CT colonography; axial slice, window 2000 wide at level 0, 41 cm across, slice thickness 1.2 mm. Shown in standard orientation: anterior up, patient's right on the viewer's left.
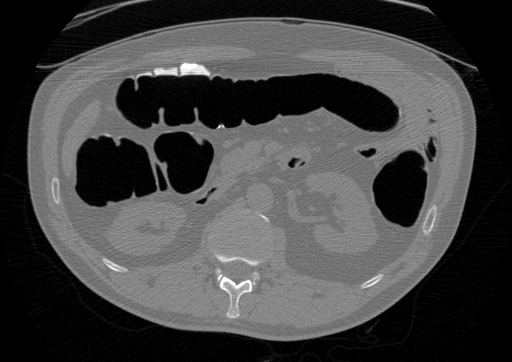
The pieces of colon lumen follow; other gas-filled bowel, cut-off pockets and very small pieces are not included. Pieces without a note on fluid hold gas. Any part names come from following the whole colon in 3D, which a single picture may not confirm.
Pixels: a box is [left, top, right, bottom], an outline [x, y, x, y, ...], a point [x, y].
The fluid lies against the anterior wall of the bowel, so the patient is prone (face down).
Level: about 11 cm above the iliac crests. Colon lumen: 5 pieces.
| Part | Side | Place | Width | Content |
| --- | --- | --- | --- | --- |
| ascending colon near the right colic (hepatic) flexure | on the patient's right | [76, 136, 155, 205] | 4.5 cm | gas |
| transverse colon | across the midline | outline [183, 63, 201, 65, 233, 83, 309, 74, 344, 78, 387, 97, 397, 109, 396, 120, 384, 130, 365, 129, 322, 105, 299, 114, 279, 112, 256, 124, 242, 118, 235, 126, 220, 122, 214, 128, 199, 119, 196, 106, 192, 109, 193, 121, 175, 125, 166, 123, 163, 106, 157, 110, 157, 122, 152, 121, 147, 127, 125, 116, 118, 107, 117, 95, 126, 79, 133, 81, 137, 91, 138, 74, 176, 68] | 3.6 cm | 5% of it is fluid, contrast-tagged, about 770 HU, fluid at [138, 63, 219, 79] |
| right colic (hepatic) flexure | on the patient's right | [154, 132, 212, 193] | 3.3 cm | gas |
| right colic (hepatic) flexure | on the patient's right | [157, 166, 166, 190] | 0.5 cm | gas |
| descending colon | on the patient's left | [373, 151, 426, 226] | 4.1 cm | gas |
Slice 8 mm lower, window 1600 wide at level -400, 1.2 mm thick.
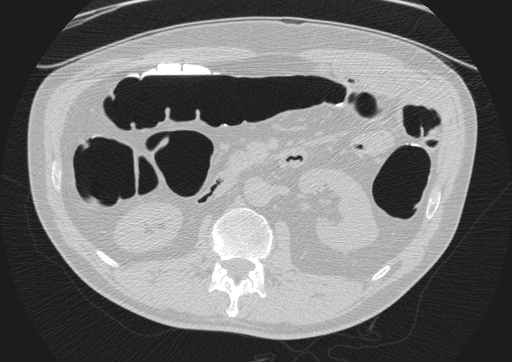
The open lumen of the colon shows in 6 places.
| Part | Side | Place | Width | Content |
| --- | --- | --- | --- | --- |
| ascending colon near the right colic (hepatic) flexure | on the patient's right | [74, 138, 134, 205] | 4.5 cm | gas |
| transverse colon | across the midline | outline [162, 63, 200, 66, 234, 78, 319, 77, 341, 85, 345, 94, 335, 103, 323, 100, 264, 119, 243, 119, 237, 124, 211, 125, 201, 119, 198, 108, 194, 118, 175, 120, 166, 106, 163, 119, 153, 126, 138, 128, 134, 121, 129, 123, 129, 129, 118, 126, 105, 111, 105, 100, 115, 99, 114, 91, 127, 75, 155, 69] | 4.0 cm | fluid fills about 10%, tagged bright, near 800 HU, fluid at [131, 63, 220, 80] |
| right colic (hepatic) flexure running into the ascending colon | on the patient's right | [139, 157, 157, 193] | 1.4 cm | gas |
| transverse colon near the right colic (hepatic) flexure | on the patient's right | [146, 131, 212, 195] | 3.9 cm | gas |
| transverse colon | on the patient's left | [356, 93, 375, 116] | 1.4 cm | gas |
| descending colon | on the patient's left | [373, 146, 429, 218] | 3.8 cm | gas |
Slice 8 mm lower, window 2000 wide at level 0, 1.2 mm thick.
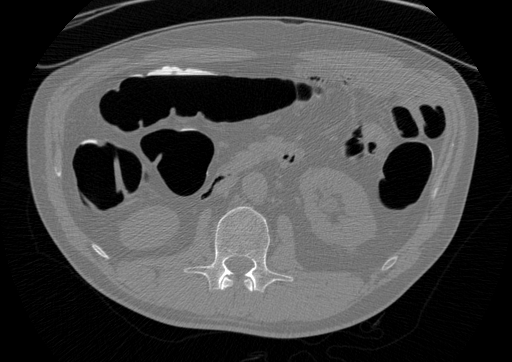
5 separate pieces of colon lumen.
| Part | Side | Place | Width | Content |
| --- | --- | --- | --- | --- |
| ascending colon near the right colic (hepatic) flexure | on the patient's right | [73, 143, 140, 209] | 3.1 cm | gas, with bright residue at its wall |
| transverse colon | across the midline | outline [165, 66, 209, 71, 218, 77, 287, 80, 294, 86, 295, 98, 274, 110, 233, 121, 212, 120, 201, 110, 194, 115, 181, 115, 174, 106, 166, 116, 148, 125, 144, 126, 140, 118, 138, 127, 131, 130, 104, 118, 100, 102, 105, 94, 118, 92, 121, 83, 134, 74] | 3.7 cm | 5% of it is fluid, tagged bright, near 690 HU, up to 10 mm deep, fluid at [142, 66, 215, 77] |
| transverse colon near the right colic (hepatic) flexure | on the patient's right | [141, 129, 213, 195] | 3.8 cm | gas, with bright residue at its wall |
| transverse colon | on the patient's left | [298, 85, 310, 98] | 0.9 cm | gas |
| descending colon | on the patient's left | [379, 143, 431, 208] | 3.6 cm | gas |